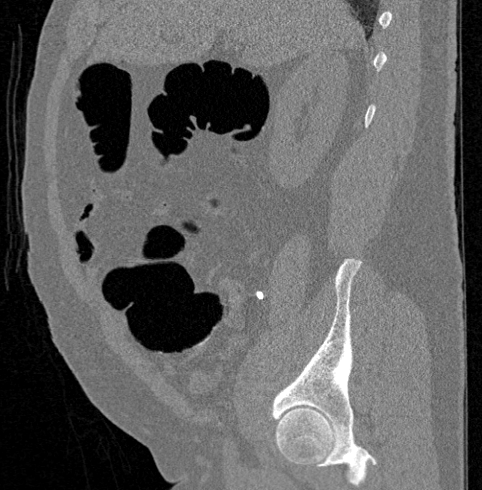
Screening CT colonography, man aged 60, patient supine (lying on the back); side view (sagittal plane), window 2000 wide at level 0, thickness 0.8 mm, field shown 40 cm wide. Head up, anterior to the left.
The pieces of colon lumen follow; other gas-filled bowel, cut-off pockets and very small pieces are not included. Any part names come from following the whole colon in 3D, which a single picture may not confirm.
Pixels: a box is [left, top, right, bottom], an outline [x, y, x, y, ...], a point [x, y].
The plane lies 7 cm right of the midline. 4 separate pieces of colon lumen.
Transverse colon at [76, 63, 130, 171]: 4.1 cm wide, gas-filled, no fluid. Cecum at [102, 262, 221, 352]: 5.8 cm wide, gas-filled; some tagged residue lies along the wall. Ascending colon near the cecum at [143, 225, 184, 258]: 2.6 cm wide, filled with gas. Right colic (hepatic) flexure at outline [210, 60, 229, 64, 231, 75, 240, 68, 249, 72, 252, 80, 256, 76, 261, 79, 268, 95, 263, 124, 253, 137, 239, 140, 235, 135, 251, 130, 250, 124, 218, 133, 208, 128, 209, 121, 204, 128, 199, 127, 197, 118, 190, 114, 188, 119, 194, 128, 186, 126, 191, 135, 180, 138, 186, 141, 185, 147, 166, 156, 152, 139, 153, 131, 164, 131, 153, 125, 148, 108, 157, 96, 168, 94, 166, 77, 174, 68, 194, 63, 203, 72, 204, 63]: 4.5 cm wide, filled with gas.